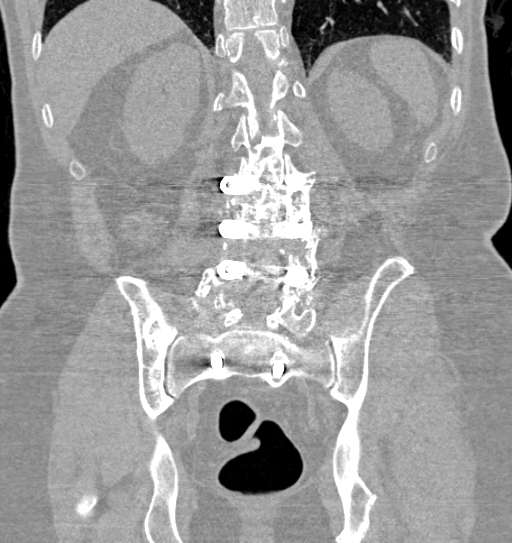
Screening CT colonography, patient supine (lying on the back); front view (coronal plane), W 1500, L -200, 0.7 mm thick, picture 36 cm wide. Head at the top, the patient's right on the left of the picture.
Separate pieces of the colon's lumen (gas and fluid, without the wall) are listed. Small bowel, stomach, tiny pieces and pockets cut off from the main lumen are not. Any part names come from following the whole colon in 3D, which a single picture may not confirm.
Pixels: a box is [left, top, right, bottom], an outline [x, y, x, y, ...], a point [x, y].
2 separate pieces of colon lumen.
1. Rectum, near the midline: outline [265, 421, 276, 424, 298, 452, 301, 461, 299, 476, 289, 486, 265, 492, 246, 490, 244, 493, 226, 487, 219, 479, 221, 470, 230, 460, 260, 447, 261, 440, 255, 433]; 3.5 cm wide; gas only.
2. Upper rectum or lowest sigmoid colon, near the midline: [220, 401, 254, 440]; 2.2 cm wide; no fluid.